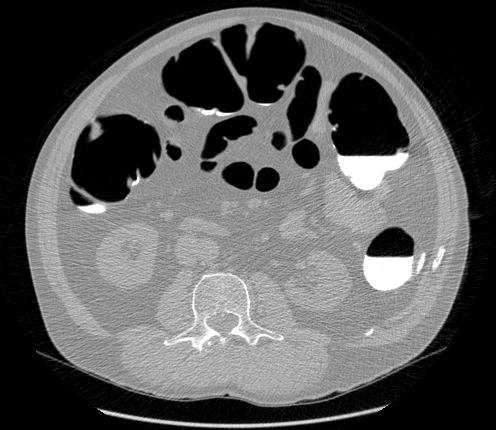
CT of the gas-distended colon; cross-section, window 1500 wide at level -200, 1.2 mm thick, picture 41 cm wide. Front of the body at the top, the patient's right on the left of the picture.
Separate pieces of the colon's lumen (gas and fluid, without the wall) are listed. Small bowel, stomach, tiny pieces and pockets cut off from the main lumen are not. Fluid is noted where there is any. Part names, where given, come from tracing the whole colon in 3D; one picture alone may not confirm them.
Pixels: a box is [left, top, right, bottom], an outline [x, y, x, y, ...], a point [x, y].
The fluid lies against the back wall of the bowel, so the patient is supine (face up).
The slice lies about 7 cm above the top of the iliac crests. Colon lumen: 5 pieces.
Ascending colon near the cecum, on the patient's right, at outline [115, 115, 129, 115, 150, 126, 158, 138, 159, 155, 151, 153, 154, 168, 147, 176, 142, 176, 138, 167, 134, 179, 127, 176, 125, 184, 129, 191, 117, 204, 103, 212, 89, 213, 78, 207, 70, 193, 71, 189, 90, 205, 98, 201, 72, 177, 76, 145, 86, 127, 87, 141, 91, 142, 104, 132, 98, 118]: 4.5 cm wide, fluid fills about 5%, tagged (660 HU), up to 12 mm deep, fluid at [78, 199, 118, 213]. Transverse colon, near the midline, at [162, 39, 242, 115]: 4.7 cm wide, fluid fills about 5%, tagged (650 HU), up to 8 mm deep, fluid at [194, 106, 227, 115]. Transverse colon, on the patient's left, at outline [265, 23, 292, 31, 294, 39, 301, 41, 304, 49, 302, 64, 286, 85, 279, 83, 275, 87, 282, 93, 271, 102, 250, 98, 247, 77, 239, 73, 221, 41, 223, 30, 243, 25, 246, 35, 244, 54, 248, 60, 256, 35]: 4.2 cm wide. Transverse colon, on the patient's left, at [329, 73, 408, 189]: 5.1 cm wide, 25% of it is fluid, contrast-tagged, about 860 HU, up to 33 mm deep, fluid at [338, 150, 406, 189]. Descending colon, on the patient's left, at [366, 228, 413, 290]: 3.9 cm wide, about 60% fluid, tagged (890 HU), up to 30 mm deep, fluid at [366, 254, 413, 290].